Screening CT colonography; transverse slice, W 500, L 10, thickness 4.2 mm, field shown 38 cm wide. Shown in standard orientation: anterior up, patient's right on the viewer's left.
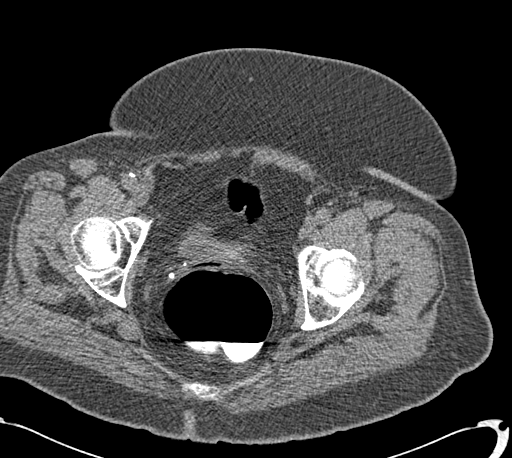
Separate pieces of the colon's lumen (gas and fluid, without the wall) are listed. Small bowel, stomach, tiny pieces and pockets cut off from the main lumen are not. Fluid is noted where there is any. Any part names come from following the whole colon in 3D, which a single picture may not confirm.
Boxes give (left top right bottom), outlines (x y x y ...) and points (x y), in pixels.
Position: supine (lying on the back), as the fluid layers on the back side.
Height: about 13 cm below the top of the iliac crests. The open lumen of the colon shows in 2 places.
1. Colonic loop: (166 272 270 362); 5.4 cm wide; 15% of it is fluid, tagged (860 HU), fluid at (187 339 262 362).
2. Colonic loop, near the midline: outline (236 183 238 183 240 186 246 186 256 194 256 199 259 203 258 211 251 211 250 209 248 209 248 201 245 201 240 208 235 207 232 198 234 197 233 189); 1.2 cm wide.